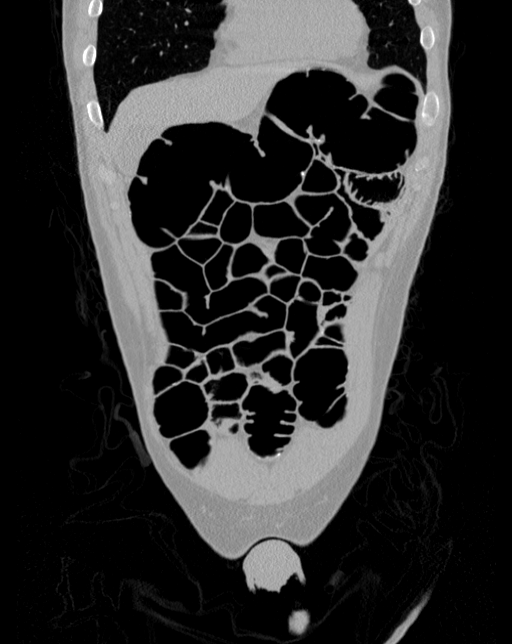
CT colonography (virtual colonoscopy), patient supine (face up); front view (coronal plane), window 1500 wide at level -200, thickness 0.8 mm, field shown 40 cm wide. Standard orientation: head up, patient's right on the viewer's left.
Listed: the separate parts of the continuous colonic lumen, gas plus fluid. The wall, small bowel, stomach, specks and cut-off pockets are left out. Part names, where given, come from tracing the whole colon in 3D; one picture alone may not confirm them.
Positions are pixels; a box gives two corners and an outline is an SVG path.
The open lumen of the colon shows in 10 places.
Stretch from the transverse colon to the ascending colon, across the midline, at outline M264 117L311 148L310 160L299 172L301 179L289 194L274 201L240 199L233 194L227 174L223 185L214 179L208 181L210 197L180 236L159 227L172 242L155 247L138 236L128 192L136 177L142 184L148 183V177L137 172L153 141L159 139L170 146L173 142L162 135L171 127L219 123L250 135L249 141H253L263 158L266 154L258 135Z: 4.8 cm wide, no fluid. Cecum near the ascending colon, on the patient's right, at outline M162 367L173 368L177 370L181 376L178 380L172 382L162 389L158 390L157 392H155L153 381L156 371Z: 1.5 cm wide, no fluid. Cecum, on the patient's right, at x1=154 y1=382 x2=207 y2=436: 3.6 cm wide, filled with gas. Cecum, on the patient's right, at x1=170 y1=430 x2=209 y2=467: 2.3 cm wide, gas only. Sigmoid colon, near the midline, at x1=243 y1=385 x2=295 y2=455: 2.3 cm wide, no fluid. Transverse colon near the splenic flexure, on the patient's left, at outline M312 70L342 76L354 88L348 100L357 95L365 98L367 104L360 119L370 120L368 113L373 108L412 123L415 143L410 154L408 147L404 149L403 163L397 162L394 169L380 172L336 165L331 152L325 154L320 148L326 141L323 132L316 137L313 125L309 124L305 129L308 136H303L267 110L278 82L295 73H304L307 78Z: 4.2 cm wide, gas-filled, no fluid. Sigmoid colon, on the patient's left, at x1=293 y1=348 x2=346 y2=426: 3.5 cm wide, gas-filled, no fluid. Sigmoid colon, on the patient's left, at x1=318 y1=338 x2=341 y2=345: 0.5 cm wide, filled with gas. Sigmoid colon, on the patient's left, at x1=325 y1=326 x2=341 y2=340: 0.9 cm wide, filled with gas. Splenic flexure, on the patient's left, at x1=374 y1=74 x2=417 y2=119: 2.4 cm wide, filled with gas.